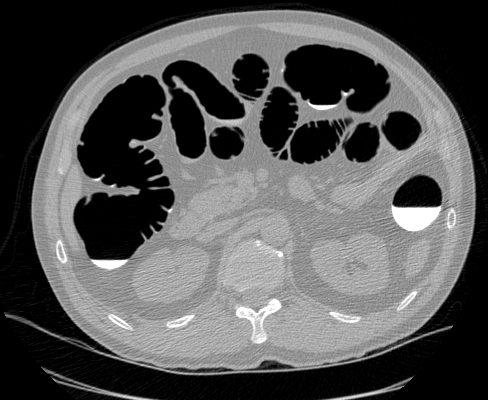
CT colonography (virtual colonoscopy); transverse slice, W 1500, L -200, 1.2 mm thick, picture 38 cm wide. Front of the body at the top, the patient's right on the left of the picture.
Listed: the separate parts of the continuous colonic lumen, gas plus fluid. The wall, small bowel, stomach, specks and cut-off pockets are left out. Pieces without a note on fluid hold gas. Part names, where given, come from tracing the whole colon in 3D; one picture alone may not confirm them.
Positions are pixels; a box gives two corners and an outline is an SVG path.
Position: supine, as the fluid layers on the posterior side.
Level: about 12 cm above the iliac crests. The open lumen of the colon shows in 3 places.
1. Transverse colon running into the hepatic flexure, on the patient's right: outline M145 75L164 95L161 114L150 115L160 129L127 145L142 146L138 154L153 153L143 164L157 160L161 172L146 180L166 177L168 184L147 188L169 189L173 201L159 205L166 212L164 221H155L161 227L150 223L151 234L140 231L143 241L126 261L106 268L88 254L74 221L76 206L83 198L87 205L96 193L128 197L141 189L107 184L103 172L88 175L78 146L106 95L130 77Z; 4.7 cm wide; a little fluid, contrast-tagged, about 1060 HU, up to 9 mm deep, fluid at x1=93 y1=258 x2=126 y2=268.
2. Transverse colon, on the patient's left: x1=284 y1=45 x2=388 y2=111; 4.2 cm wide; gas-filled; some tagged residue lies along the wall.
3. Descending colon, on the patient's left: x1=392 y1=176 x2=440 y2=230; 3.6 cm wide; 45% of it is fluid, contrast-tagged, about 1150 HU, up to 21 mm deep, fluid at x1=392 y1=204 x2=440 y2=230.
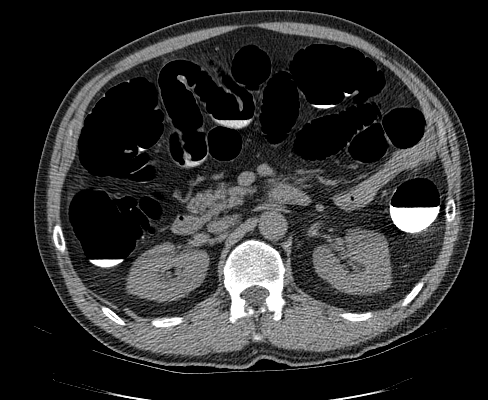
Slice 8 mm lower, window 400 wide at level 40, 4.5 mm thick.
The open lumen of the colon shows in 7 places.
1. Ascending colon near the hepatic flexure, on the patient's right: x1=70 y1=193 x2=84 y2=215; 0.5 cm wide.
2. Ascending colon near the hepatic flexure, on the patient's right: outline M98 192L106 195L134 239L130 251L122 256L120 261L108 265L93 262L77 235L82 216Z; 3.7 cm wide; 5% of it is fluid, tagged (930 HU), up to 7 mm deep, fluid at x1=92 y1=257 x2=121 y2=265.
3. Transverse colon, on the patient's right: x1=79 y1=79 x2=162 y2=174; 4.4 cm wide.
4. Hepatic flexure, on the patient's right: outline M126 197H129L135 201V204H128L126 207L139 227V231L137 232L130 224L120 206V201Z; 0.6 cm wide.
5. Hepatic flexure, on the patient's right: x1=144 y1=200 x2=158 y2=214; 0.9 cm wide.
6. Transverse colon, on the patient's left: x1=292 y1=46 x2=382 y2=103; 4.1 cm wide; gas-filled; some tagged residue lies along the wall.
7. Descending colon, on the patient's left: x1=391 y1=180 x2=438 y2=231; 3.6 cm wide; 50% of it is fluid, contrast-tagged, about 1140 HU, up to 21 mm deep, fluid at x1=391 y1=205 x2=438 y2=231.
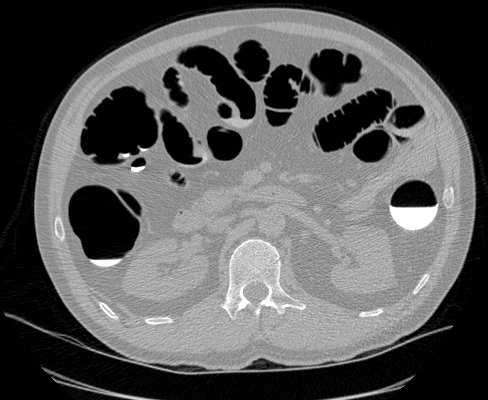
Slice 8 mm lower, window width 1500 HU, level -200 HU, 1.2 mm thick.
Colon lumen: 6 pieces.
1. Ascending colon near the hepatic flexure, on the patient's right: x1=69 y1=186 x2=138 y2=265; 4.3 cm wide; fluid fills about 5%, tagged bright, near 1010 HU, up to 7 mm deep, fluid at x1=91 y1=257 x2=119 y2=265.
2. Transverse colon, on the patient's right: x1=81 y1=87 x2=156 y2=163; 4.1 cm wide; gas-filled; some tagged residue lies along the wall.
3. Ascending colon near the hepatic flexure, on the patient's right: x1=119 y1=192 x2=139 y2=214; 0.6 cm wide.
4. Transverse colon near the hepatic flexure, on the patient's right: x1=132 y1=158 x2=144 y2=166; 0.6 cm wide; gas-filled; some tagged residue lies along the wall.
5. Transverse colon, on the patient's left: outline M323 50L340 52L342 54L341 64L343 66L346 64L349 54L355 56L360 62L357 79L355 81L341 82L339 90L331 95L326 93L325 83L310 68L311 60L315 54L318 58Z; 2.2 cm wide.
6. Descending colon, on the patient's left: x1=391 y1=181 x2=436 y2=229; 3.5 cm wide; 50% of it is fluid, contrast-tagged, about 1100 HU, up to 20 mm deep, fluid at x1=391 y1=204 x2=436 y2=229.